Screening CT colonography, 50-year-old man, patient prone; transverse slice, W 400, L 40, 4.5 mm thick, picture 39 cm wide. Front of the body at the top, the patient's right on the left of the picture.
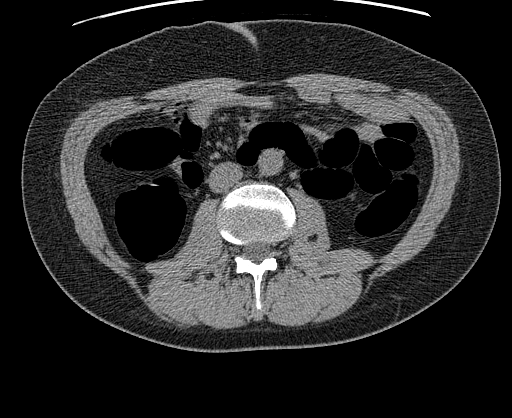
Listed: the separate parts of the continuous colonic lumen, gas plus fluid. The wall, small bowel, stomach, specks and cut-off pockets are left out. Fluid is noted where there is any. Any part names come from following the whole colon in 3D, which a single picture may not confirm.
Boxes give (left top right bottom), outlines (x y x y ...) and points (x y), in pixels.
Height: about 6 cm above the iliac crests. 4 separate pieces of colon lumen.
1. Colonic loop, on the patient's right: (112 130 178 167); 2.9 cm wide.
2. Colonic loop, on the patient's right: (116 186 184 252); 4.4 cm wide.
3. Colonic loop, on the patient's right: (130 248 151 259); 0.5 cm wide.
4. Colonic loop, on the patient's left: outline (398 181 405 182 414 189 413 202 403 219 395 227 384 232 372 235 361 232 357 223 360 216); 2.5 cm wide.